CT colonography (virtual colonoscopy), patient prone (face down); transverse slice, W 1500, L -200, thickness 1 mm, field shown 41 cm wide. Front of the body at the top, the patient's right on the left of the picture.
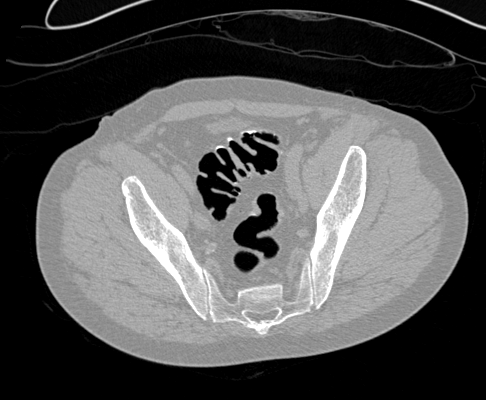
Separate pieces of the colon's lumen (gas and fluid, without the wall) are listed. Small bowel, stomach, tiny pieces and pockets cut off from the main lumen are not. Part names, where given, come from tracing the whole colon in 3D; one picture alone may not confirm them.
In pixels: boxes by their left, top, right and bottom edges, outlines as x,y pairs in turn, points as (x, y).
The slice lies about 10 cm below the iliac crests. Colon lumen: 5 pieces.
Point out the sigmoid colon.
On the patient's right, outline (218,149,225,149,228,153,235,168,232,168,231,171,236,180,233,181,219,170,215,174,239,189,239,191,234,187,231,189,232,192,237,193,234,195,212,186,209,188,213,193,226,195,230,199,234,199,225,208,224,217,220,219,215,218,212,214,215,207,208,207,204,203,197,184,199,175,204,178,208,177,208,174,200,170,199,167,199,163,206,154,213,153,222,165,226,165,225,160,217,151), 1.5 cm wide, gas, with bright residue at its wall; near the midline, outline (245,133,249,135,252,134,249,136,250,138,276,152,276,165,272,170,264,168,264,173,261,173,256,170,252,162,247,161,245,164,248,167,248,170,239,156,234,152,230,146,231,141,236,143,252,156,257,154,256,149,252,148,246,142,243,142,242,138,245,136), 1.6 cm wide, gas, with bright residue at its wall; near the midline, outline (264,194,274,197,274,208,277,212,276,221,268,228,258,231,255,237,257,239,270,238,276,244,277,249,271,256,266,256,263,251,256,248,239,244,234,238,234,232,242,222,249,217,258,217,262,213,258,204,258,198), 1.8 cm wide, no fluid; near the midline, (l=235, t=252, r=257, b=270), 1.5 cm wide, filled with gas; near the midline, (l=255, t=133, r=277, b=143), 0.6 cm wide, gas only.